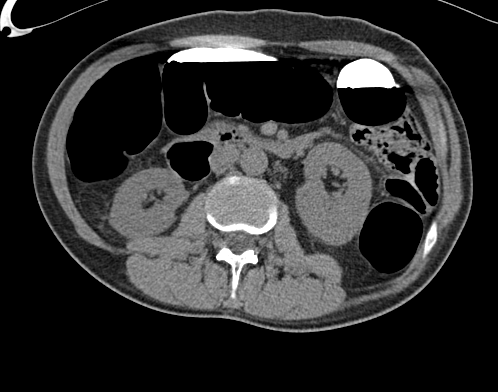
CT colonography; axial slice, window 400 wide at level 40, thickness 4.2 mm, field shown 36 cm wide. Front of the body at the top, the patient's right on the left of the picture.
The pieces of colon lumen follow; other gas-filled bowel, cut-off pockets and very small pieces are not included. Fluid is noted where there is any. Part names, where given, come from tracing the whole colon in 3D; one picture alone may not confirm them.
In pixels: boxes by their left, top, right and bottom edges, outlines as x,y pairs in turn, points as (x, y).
Patient prone (lying on the front): fluid settles along the front wall.
Level: about 6 cm above the top of the iliac crests. Colon lumen: 4 pieces.
| Part | Side | Place | Width | Content |
| --- | --- | --- | --- | --- |
| ascending colon near the hepatic flexure | on the patient's right | (l=68, t=59, r=159, b=178) | 5.4 cm | gas |
| transverse colon | across the midline | (l=164, t=48, r=330, b=132) | 4.5 cm | about 15% fluid, tagged (840 HU), up to 12 mm deep, fluid at (l=168, t=48, r=275, b=64) |
| transverse colon | on the patient's left | (l=338, t=59, r=403, b=124) | 3.8 cm | 45% of it is fluid, contrast-tagged, about 1080 HU, up to 23 mm deep, fluid at (l=338, t=59, r=392, b=89) |
| descending colon | on the patient's left | (l=361, t=204, r=421, b=270) | 4.0 cm | gas |